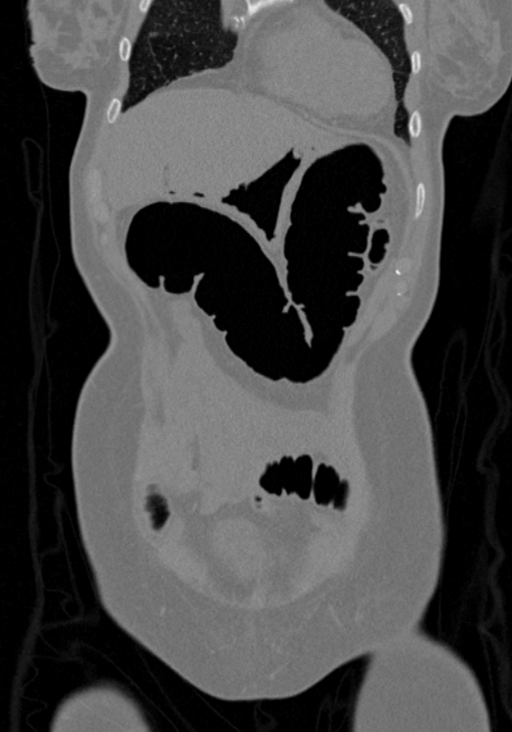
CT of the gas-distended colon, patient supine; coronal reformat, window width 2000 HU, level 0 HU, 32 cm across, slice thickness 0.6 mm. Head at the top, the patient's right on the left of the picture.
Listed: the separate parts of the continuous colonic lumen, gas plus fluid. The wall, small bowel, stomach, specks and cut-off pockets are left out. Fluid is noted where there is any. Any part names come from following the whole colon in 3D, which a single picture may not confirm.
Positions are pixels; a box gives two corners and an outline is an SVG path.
The open lumen of the colon shows in 4 places.
| Part | Side | Place | Width |
| --- | --- | --- | --- |
| transverse colon running into the right colic (hepatic) flexure | across the midline | outline M354 145L368 147L379 161L385 190L374 210L360 201L346 207L363 215L357 223L368 228L365 249L346 253L362 261L356 271L361 281L344 293L356 296L358 305L327 365L314 377L273 379L237 355L228 345V331L218 328L216 315L196 300L204 272L192 276L187 291L171 292L163 274L158 286H150L130 265L128 232L144 207L184 202L226 216L272 265L286 299L281 313L294 308L310 348L314 334L305 305L293 300L287 279L292 205L310 166Z | 4.7 cm |
| cecum | on the patient's right | x1=153 y1=502 x2=166 y2=525 | 0.7 cm |
| sigmoid colon | near the midline | x1=260 y1=456 x2=311 y2=498 | 1.8 cm |
| sigmoid colon near the descending colon | on the patient's left | x1=314 y1=465 x2=346 y2=506 | 1.6 cm |